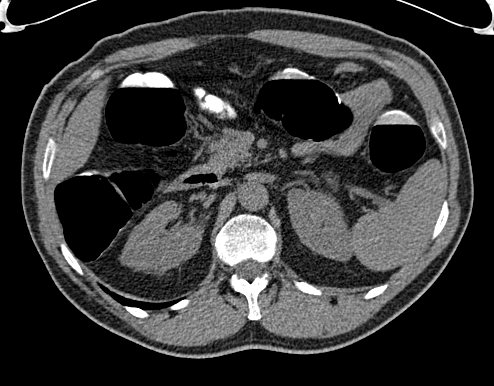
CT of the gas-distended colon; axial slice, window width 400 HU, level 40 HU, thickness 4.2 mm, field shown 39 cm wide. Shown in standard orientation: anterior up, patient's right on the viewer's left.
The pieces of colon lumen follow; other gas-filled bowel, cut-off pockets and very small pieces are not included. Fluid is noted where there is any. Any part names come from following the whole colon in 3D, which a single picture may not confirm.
Pixels: a box is [left, top, right, bottom], an outline [x, y, x, y, ...], a point [x, y].
The fluid lies against the front wall of the bowel, so the patient is prone.
Height: about 13 cm above the top of the iliac crests. The open lumen of the colon shows in 5 places.
1. Hepatic flexure, on the patient's right: outline [87, 172, 99, 181, 105, 181, 130, 215, 107, 245, 94, 258, 86, 260, 75, 252, 66, 238, 56, 202, 56, 189, 74, 178, 90, 177]; 4.7 cm wide.
2. Transverse colon, on the patient's right: [107, 73, 183, 144]; 5.1 cm wide; fluid fills about 15%, tagged bright, near 640 HU, up to 13 mm deep, fluid at [120, 73, 172, 89].
3. Hepatic flexure, on the patient's right: outline [137, 172, 140, 172, 147, 179, 151, 186, 151, 192, 146, 200, 143, 200, 135, 192, 134, 194, 139, 204, 136, 207, 133, 207, 114, 178, 114, 175, 117, 175, 127, 183, 128, 181, 124, 174, 132, 174]; 1.5 cm wide.
4. Transverse colon, on the patient's left: outline [284, 69, 303, 71, 312, 77, 312, 81, 327, 87, 337, 108, 342, 106, 347, 114, 342, 126, 317, 140, 312, 136, 291, 133, 283, 123, 284, 111, 278, 118, 270, 115, 260, 100, 266, 86, 276, 81, 273, 77]; 4.1 cm wide; fluid fills about 10%, near 130 HU, up to 9 mm deep, fluid at [273, 69, 312, 80].
5. Descending colon, on the patient's left: [371, 110, 423, 170]; 4.0 cm wide; about 20% fluid, about 140 HU, up to 13 mm deep, fluid at [375, 110, 417, 125].